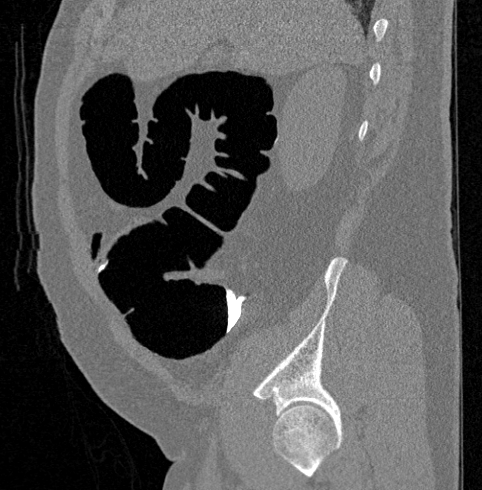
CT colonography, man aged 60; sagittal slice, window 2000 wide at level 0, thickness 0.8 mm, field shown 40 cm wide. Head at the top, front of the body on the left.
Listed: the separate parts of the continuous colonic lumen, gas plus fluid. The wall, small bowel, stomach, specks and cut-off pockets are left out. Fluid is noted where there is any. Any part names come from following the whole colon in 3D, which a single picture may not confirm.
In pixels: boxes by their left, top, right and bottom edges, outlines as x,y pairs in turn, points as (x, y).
Position: supine, as the fluid layers on the posterior side.
The plane lies 9 cm right of the midline. Colon lumen: 2 pieces.
Stretch from the transverse colon to the ascending colon at outline (228,71,268,84,273,103,265,114,274,117,276,128,270,149,258,151,269,165,255,176,234,226,223,230,186,203,196,184,216,191,205,179,210,172,248,179,215,161,230,156,215,148,217,139,227,137,218,128,228,117,216,117,212,107,204,120,196,102,194,113,184,107,190,119,188,150,179,158,185,162,182,174,167,194,148,206,110,197,87,151,86,120,80,116,85,93,109,75,129,79,137,113,130,121,138,128,131,149,136,173,147,180,143,146,154,143,147,134,148,123,159,120,153,112,157,98,184,76): 4.2 cm wide. Stretch from the ascending colon to the cecum at outline (172,207,188,213,222,237,220,246,202,267,197,267,187,254,189,268,164,271,162,279,188,279,195,286,217,285,243,299,240,314,228,332,204,351,181,359,160,355,136,339,126,318,135,308,122,313,98,277,109,263,109,251,122,236,155,221,167,225,162,215): 6.4 cm wide, about 5% fluid, contrast-tagged, about 2980 HU, up to 16 mm deep, fluid at (l=225, t=289, r=243, b=332).